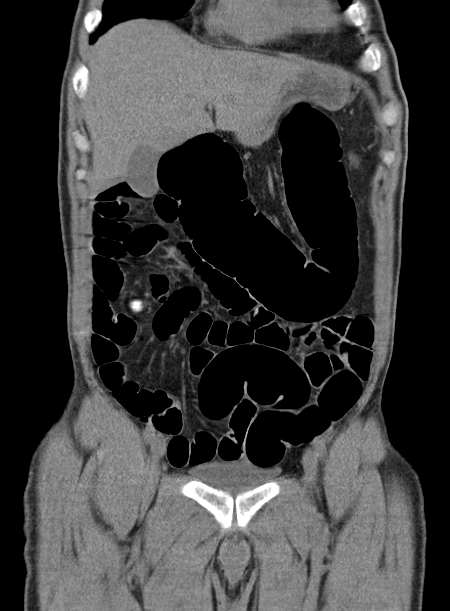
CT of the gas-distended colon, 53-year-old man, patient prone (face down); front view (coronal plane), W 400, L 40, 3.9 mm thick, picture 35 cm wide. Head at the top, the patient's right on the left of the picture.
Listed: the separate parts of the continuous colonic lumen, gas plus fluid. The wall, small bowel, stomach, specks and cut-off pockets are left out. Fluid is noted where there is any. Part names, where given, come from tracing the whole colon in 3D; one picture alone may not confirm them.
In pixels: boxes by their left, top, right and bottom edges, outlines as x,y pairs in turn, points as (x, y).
The open lumen of the colon shows in 4 places.
Transverse colon, across the midline, at outline (302,107,324,118,337,137,340,156,335,162,342,167,354,213,355,269,349,292,338,307,315,319,296,320,267,307,238,280,237,274,229,274,198,252,195,239,187,233,180,218,183,199,164,189,159,167,166,155,198,137,219,138,232,147,240,162,245,197,238,202,247,201,254,209,253,217,263,216,287,239,303,257,303,272,311,264,332,275,332,269,313,256,314,251,326,248,313,247,308,242,287,197,285,148,280,132,285,120): 5.5 cm wide. Sigmoid colon, near the midline, at (l=200, t=346, r=308, b=415): 3.5 cm wide. Sigmoid colon, on the patient's left, at outline (311,407,317,408,328,422,321,431,308,439,301,438,296,443,279,436,277,439,283,447,283,452,280,458,271,464,262,465,250,458,247,450,248,435,261,414,289,414,297,422,301,414): 2.5 cm wide. Sigmoid colon, on the patient's left, at outline (342,374,349,374,355,378,360,386,360,391,356,399,341,415,334,419,322,407,319,398,325,386,333,378): 2.5 cm wide.